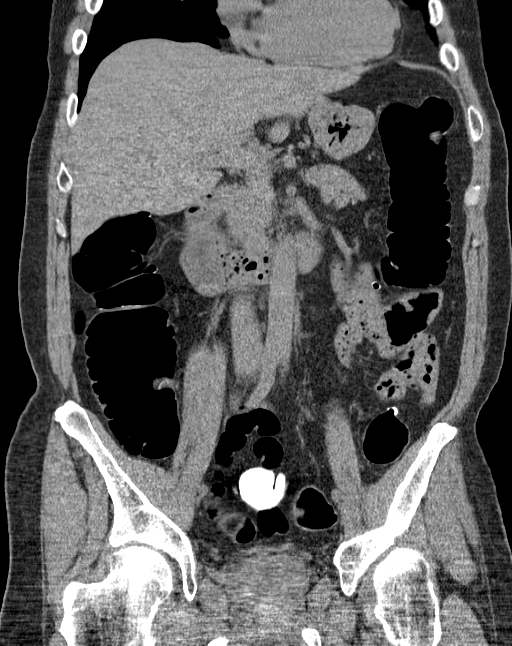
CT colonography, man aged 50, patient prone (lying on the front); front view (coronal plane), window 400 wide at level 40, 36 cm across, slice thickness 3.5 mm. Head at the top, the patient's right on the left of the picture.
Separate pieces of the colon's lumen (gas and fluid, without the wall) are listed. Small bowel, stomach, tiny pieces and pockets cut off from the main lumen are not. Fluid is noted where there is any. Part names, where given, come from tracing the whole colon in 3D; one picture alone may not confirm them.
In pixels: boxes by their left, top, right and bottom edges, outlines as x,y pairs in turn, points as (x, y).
The open lumen of the colon shows in 7 places.
1. Loop of colon, on the patient's right: outline (134,216,149,219,154,228,153,238,145,250,135,246,127,250,140,259,129,264,122,274,129,275,137,270,134,274,87,290,74,275,74,257,89,257,83,249,84,243,111,220); 2.8 cm wide.
2. Loop of colon, on the patient's right: (l=87, t=309, r=178, b=457); 5.0 cm wide.
3. Loop of colon, on the patient's right: outline (144,276,156,276,160,279,163,290,159,298,153,301,122,302,121,304,111,306,99,305,97,295,115,290,116,288,118,290,119,286,128,281); 1.8 cm wide.
4. Loop of colon, near the midline: (l=238, t=468, r=284, b=509); 2.6 cm wide; fluid-filled, almost no gas, contrast-tagged, about 1130 HU.
5. Loop of colon, on the patient's left: outline (307,489,315,491,318,496,320,495,323,501,331,509,331,513,335,519,329,525,310,526,306,522,308,510,307,504,306,501,301,500,301,498); 1.7 cm wide.
6. Loop of colon, on the patient's left: (l=364, t=410, r=406, b=462); 2.4 cm wide.
7. Loop of colon, on the patient's left: (l=379, t=98, r=450, b=284); 3.6 cm wide.